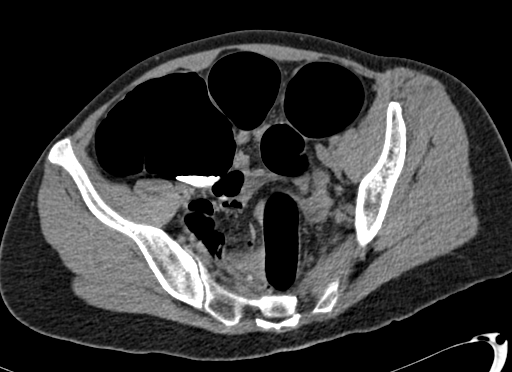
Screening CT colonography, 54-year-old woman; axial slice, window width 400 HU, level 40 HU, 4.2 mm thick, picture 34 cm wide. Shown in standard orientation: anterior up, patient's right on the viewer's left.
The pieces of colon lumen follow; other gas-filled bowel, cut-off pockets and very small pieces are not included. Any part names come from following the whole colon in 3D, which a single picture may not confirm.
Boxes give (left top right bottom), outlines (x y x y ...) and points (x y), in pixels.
Position: supine (face up), as the fluid layers on the posterior side.
Height: about 9 cm below the top of the iliac crests. Colon lumen: 5 pieces.
1. Cecum near the ascending colon, on the patient's right: (96 73 234 184); 5.4 cm wide; a little fluid, contrast-tagged, about 1300 HU, up to 8 mm deep, fluid at (176 173 217 184).
2. Transverse colon, near the midline: (209 53 278 127); 4.1 cm wide; no fluid.
3. Sigmoid colon, near the midline: (262 126 303 173); 2.4 cm wide; gas-filled, no fluid.
4. Sigmoid colon near the rectum, near the midline: (265 196 296 286); 2.1 cm wide; filled with gas.
5. Transverse colon, on the patient's left: (285 64 361 136); 4.5 cm wide; gas-filled, no fluid.
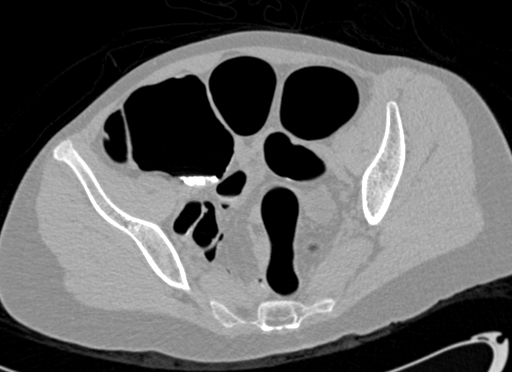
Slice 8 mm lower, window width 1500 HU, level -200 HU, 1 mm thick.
6 separate pieces of colon lumen.
1. Cecum near the ascending colon, on the patient's right: (104 111 126 161); 1.3 cm wide; gas-filled, no fluid.
2. Cecum, on the patient's right: (124 75 233 184); 5.7 cm wide; 5% of it is fluid, contrast-tagged, about 960 HU, up to 7 mm deep, fluid at (179 174 217 184).
3. Transverse colon, near the midline: (209 57 275 135); 4.0 cm wide; gas only.
4. Sigmoid colon near the rectum, near the midline: (262 188 297 294); 2.3 cm wide; no fluid.
5. Sigmoid colon, near the midline: (264 133 323 179); 2.2 cm wide; no fluid.
6. Transverse colon, on the patient's left: (280 67 358 139); 4.5 cm wide; gas-filled, no fluid.
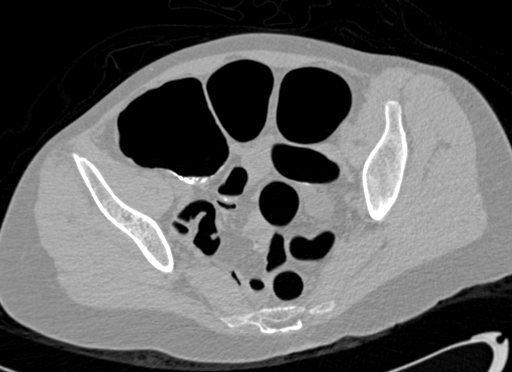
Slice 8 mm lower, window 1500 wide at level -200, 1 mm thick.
Colon lumen: 7 pieces.
1. Cecum, on the patient's right: (118 78 228 183); 5.4 cm wide; under 5% fluid, tagged (520 HU), up to 7 mm deep, fluid at (174 173 210 183).
2. Transverse colon, near the midline: (207 60 272 141); 3.9 cm wide; gas-filled, no fluid.
3. Sigmoid colon, near the midline: (260 182 298 224); 2.5 cm wide; filled with gas.
4. Sigmoid colon, on the patient's left: (272 145 338 182); 2.2 cm wide; gas only.
5. Rectosigmoid region, near the midline: (274 272 302 299); 1.8 cm wide; filled with gas.
6. Transverse colon, on the patient's left: (277 68 350 143); 4.4 cm wide; no fluid.
7. Sigmoid colon, on the patient's left: outline (325 232 332 234 333 240 328 250 318 258 319 260 317 262 312 265 308 265 302 262 300 260 302 259 301 258 298 258 292 254 290 247 293 239 301 237 308 241 312 241); 1.4 cm wide; a trace of fluid.